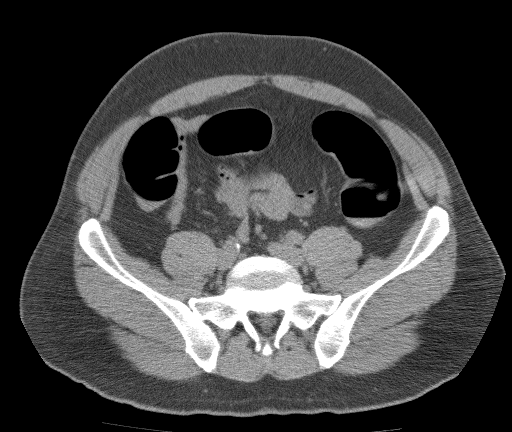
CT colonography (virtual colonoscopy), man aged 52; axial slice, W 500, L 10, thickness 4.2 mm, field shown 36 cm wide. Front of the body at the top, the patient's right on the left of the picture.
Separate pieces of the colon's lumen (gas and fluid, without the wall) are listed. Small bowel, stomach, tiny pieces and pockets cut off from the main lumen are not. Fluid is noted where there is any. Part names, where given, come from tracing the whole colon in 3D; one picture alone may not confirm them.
Positions are pixels; a box gives two corners and an outline is an SVG path.
The fluid lies against the posterior wall of the bowel, so the patient is supine (face up).
Level: about 4 cm below the iliac crests. 4 separate pieces of colon lumen.
1. Cecum, on the patient's right: x1=125 y1=118 x2=176 y2=198; 2.9 cm wide.
2. Sigmoid colon, near the midline: x1=200 y1=110 x2=269 y2=153; 2.8 cm wide.
3. Sigmoid colon near the descending colon, on the patient's left: outline M329 113L350 115L375 134L386 148L391 161V179L350 174L338 154L325 149L314 130L317 120Z; 3.1 cm wide.
4. Junction of the sigmoid and descending colon, on the patient's left: outline M348 190L369 191L373 201L380 205H387L396 197L397 202L393 207L386 210L382 214V219L374 225L359 227L348 222L345 217L342 196Z; 2.3 cm wide; fluid fills about 25%, not tagged, about 40 HU, up to 9 mm deep, fluid at x1=345 y1=215 x2=383 y2=227.